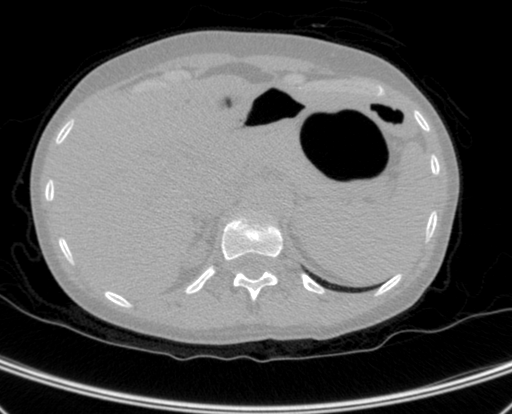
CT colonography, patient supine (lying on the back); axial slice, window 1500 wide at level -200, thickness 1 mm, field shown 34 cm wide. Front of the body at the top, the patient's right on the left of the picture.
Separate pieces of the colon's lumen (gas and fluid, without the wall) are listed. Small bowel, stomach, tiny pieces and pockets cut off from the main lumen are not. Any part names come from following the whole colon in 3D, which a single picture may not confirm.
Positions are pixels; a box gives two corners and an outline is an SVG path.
Level: about 14 cm above the iliac crests. One piece of colon lumen.
1. Splenic flexure, on the patient's left: x1=301 y1=110 x2=387 y2=179; 4.4 cm wide; gas-filled, no fluid.